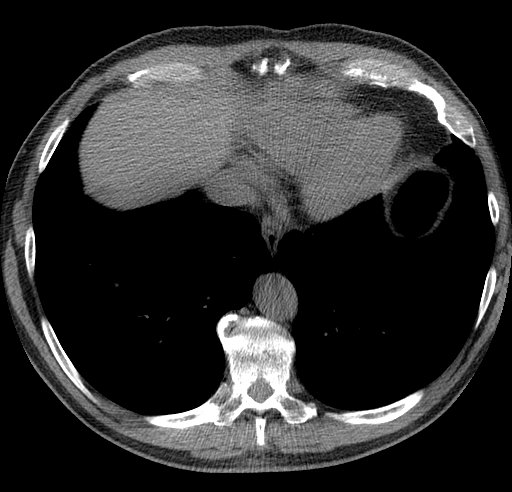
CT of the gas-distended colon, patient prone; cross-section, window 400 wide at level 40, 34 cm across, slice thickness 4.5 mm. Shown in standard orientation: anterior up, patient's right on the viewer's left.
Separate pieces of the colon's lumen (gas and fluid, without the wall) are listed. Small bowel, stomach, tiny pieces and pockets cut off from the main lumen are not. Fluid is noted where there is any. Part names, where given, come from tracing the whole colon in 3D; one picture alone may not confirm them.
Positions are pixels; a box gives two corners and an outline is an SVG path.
Level: about 19 cm above the iliac crests. Colon lumen: 2 pieces.
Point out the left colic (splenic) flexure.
On the patient's left, x1=399 y1=207 x2=427 y2=227, 1.2 cm wide; on the patient's left, x1=405 y1=176 x2=443 y2=205, 2.0 cm wide.